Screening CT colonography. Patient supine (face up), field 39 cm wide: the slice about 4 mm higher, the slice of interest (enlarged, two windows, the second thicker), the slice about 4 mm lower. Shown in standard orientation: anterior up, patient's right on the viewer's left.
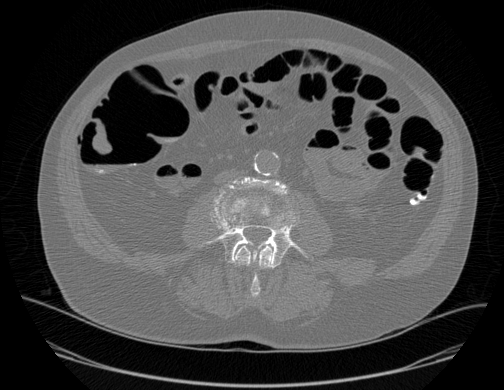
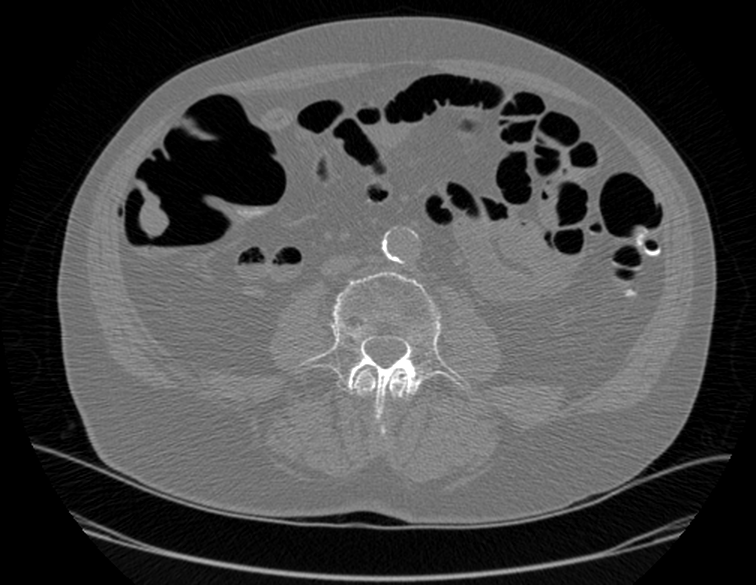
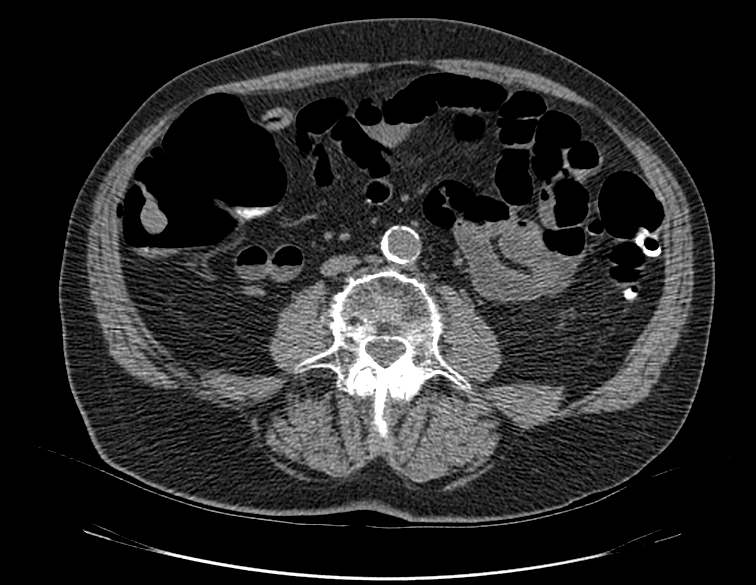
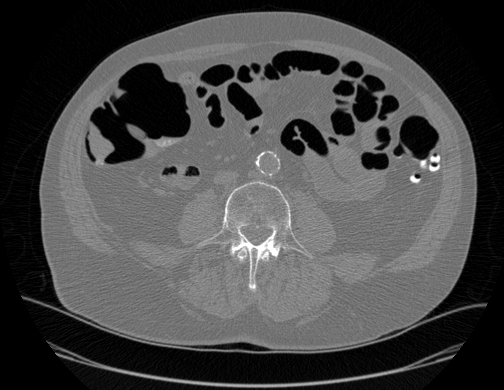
Level: about 1 cm above the iliac crests.
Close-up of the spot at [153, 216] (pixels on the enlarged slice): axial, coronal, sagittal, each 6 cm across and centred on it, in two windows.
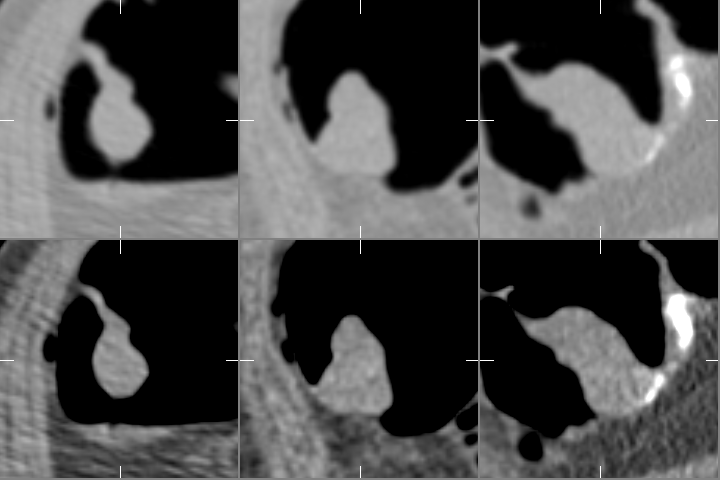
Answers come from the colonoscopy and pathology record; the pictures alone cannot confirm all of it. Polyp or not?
A mass; the trial's record marks it at this level. It was recorded as 30 mm, in the cecum.
Pathology: tubulovillous adenoma.
Size from pathology. As a mass, this matches C-RADS (2023) C4.